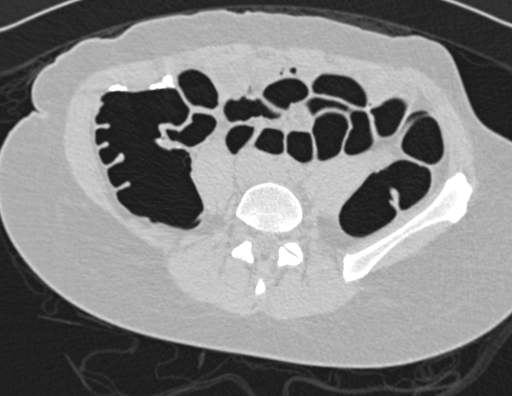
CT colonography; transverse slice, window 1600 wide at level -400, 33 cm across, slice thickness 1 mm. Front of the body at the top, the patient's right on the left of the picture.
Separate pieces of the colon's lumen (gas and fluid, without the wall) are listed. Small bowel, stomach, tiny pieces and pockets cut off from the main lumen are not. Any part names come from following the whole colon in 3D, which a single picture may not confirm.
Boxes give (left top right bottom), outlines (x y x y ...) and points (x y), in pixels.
Position: prone (lying on the front), as the fluid layers on the front side.
The slice lies about 1 cm below the iliac crests. Colon lumen: 3 pieces.
Cecum near the ascending colon, on the patient's right, at outline (166 76 171 77 173 89 188 111 179 124 158 123 159 136 153 141 167 151 183 150 190 159 188 174 202 209 193 221 198 222 187 228 152 221 124 205 117 193 131 182 125 180 115 186 108 170 123 162 125 155 120 151 105 163 100 150 110 143 96 141 96 131 111 126 96 121 109 87 118 85 129 93 144 92): 4.0 cm wide, about 5% fluid, tagged (790 HU), up to 10 mm deep, fluid at (146 76 173 90) and (107 85 128 92). Junction of the sigmoid and descending colon, on the patient's left, at outline (398 161 427 169 429 185 424 194 406 208 401 208 400 193 390 186 388 203 395 211 394 216 369 233 348 233 340 223 343 206 370 175): 2.7 cm wide, no fluid. Sigmoid colon, on the patient's left, at (402 117 442 163): 2.3 cm wide, filled with gas.